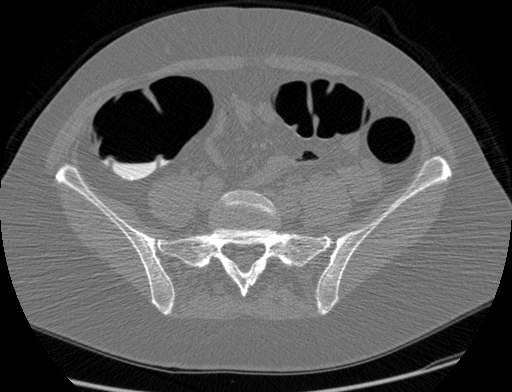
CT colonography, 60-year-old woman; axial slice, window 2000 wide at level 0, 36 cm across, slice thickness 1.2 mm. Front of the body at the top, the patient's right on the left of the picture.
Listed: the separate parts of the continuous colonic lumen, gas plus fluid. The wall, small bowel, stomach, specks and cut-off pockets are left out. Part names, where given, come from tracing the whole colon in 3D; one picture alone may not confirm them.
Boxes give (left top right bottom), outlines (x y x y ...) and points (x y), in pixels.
The fluid lies against the posterior wall of the bowel, so the patient is supine (lying on the back).
The slice lies about 4 cm below the top of the iliac crests. The open lumen of the colon shows in 4 places.
1. Cecum near the ascending colon, on the patient's right: outline (173 76 202 84 211 97 211 113 165 165 138 179 123 178 103 162 108 155 100 154 103 137 98 136 94 118 110 99 114 103 124 93 137 90 161 114 163 110 150 85); 4.8 cm wide; about 10% fluid, tagged (690 HU), up to 18 mm deep, fluid at (103 155 169 180).
2. Transverse colon, on the patient's left: (276 81 312 136); 2.1 cm wide; no fluid.
3. Transverse colon, on the patient's left: (311 80 362 137); 2.9 cm wide; gas only.
4. Junction of the sigmoid and descending colon, on the patient's left: (368 117 413 162); 3.1 cm wide; filled with gas.